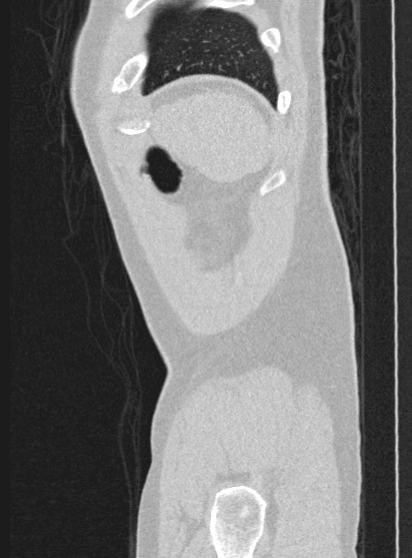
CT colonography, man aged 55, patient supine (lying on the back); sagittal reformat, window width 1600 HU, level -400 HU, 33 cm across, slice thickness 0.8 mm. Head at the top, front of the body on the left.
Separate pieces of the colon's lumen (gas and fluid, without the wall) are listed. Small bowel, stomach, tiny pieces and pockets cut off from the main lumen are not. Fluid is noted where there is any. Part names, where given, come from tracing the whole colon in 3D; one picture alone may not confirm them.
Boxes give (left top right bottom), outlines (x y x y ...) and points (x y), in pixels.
The plane lies 14 cm left of the midline. Colon lumen: one piece.
1. Colonic loop: (147 148 180 192); 2.1 cm wide.